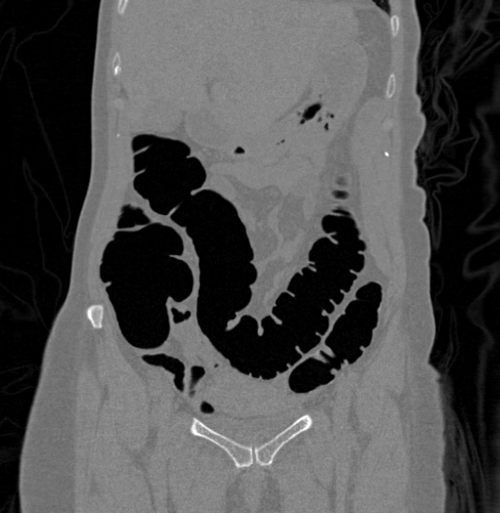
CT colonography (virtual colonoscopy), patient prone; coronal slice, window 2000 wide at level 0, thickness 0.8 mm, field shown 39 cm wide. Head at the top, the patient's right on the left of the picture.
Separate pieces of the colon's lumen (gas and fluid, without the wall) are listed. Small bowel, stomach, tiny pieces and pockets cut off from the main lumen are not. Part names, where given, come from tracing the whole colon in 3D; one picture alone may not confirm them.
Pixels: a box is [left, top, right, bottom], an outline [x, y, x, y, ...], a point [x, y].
4 separate pieces of colon lumen.
Cecum, on the patient's right, at [100, 223, 192, 347]: 5.0 cm wide, no fluid. Cecum, on the patient's right, at outline [127, 206, 133, 210, 141, 210, 141, 212, 148, 219, 148, 222, 135, 223, 132, 226, 119, 227, 118, 223, 122, 216, 121, 215, 124, 212, 123, 208]: 1.3 cm wide, gas only. Transverse colon, across the midline, at outline [139, 135, 185, 144, 185, 157, 195, 158, 205, 174, 189, 194, 213, 191, 231, 204, 244, 226, 255, 279, 248, 285, 248, 302, 234, 311, 225, 331, 244, 315, 255, 320, 259, 337, 266, 316, 281, 325, 273, 307, 282, 293, 295, 296, 288, 287, 296, 273, 317, 270, 309, 259, 314, 244, 323, 238, 339, 243, 332, 237, 335, 230, 323, 228, 323, 218, 345, 216, 334, 211, 341, 210, 353, 221, 364, 244, 356, 252, 362, 267, 348, 269, 356, 276, 349, 289, 339, 290, 338, 303, 328, 299, 330, 312, 321, 309, 326, 330, 314, 332, 319, 341, 305, 352, 296, 344, 300, 357, 285, 370, 269, 378, 244, 373, 202, 331, 200, 258, 187, 227, 171, 217, 179, 205, 159, 213, 134, 186, 146, 169, 135, 171, 134, 157, 150, 146, 134, 151]: 4.1 cm wide, no fluid. Sigmoid colon near the descending colon, on the patient's left, at outline [370, 283, 380, 287, 380, 300, 369, 343, 358, 347, 361, 353, 351, 363, 343, 358, 338, 369, 331, 368, 329, 373, 333, 377, 326, 383, 307, 391, 292, 389, 290, 376, 304, 361, 313, 358, 327, 364, 329, 360, 321, 351, 332, 358, 336, 355, 325, 341, 338, 318, 346, 313, 348, 305, 359, 299, 357, 291]: 2.8 cm wide, filled with gas.